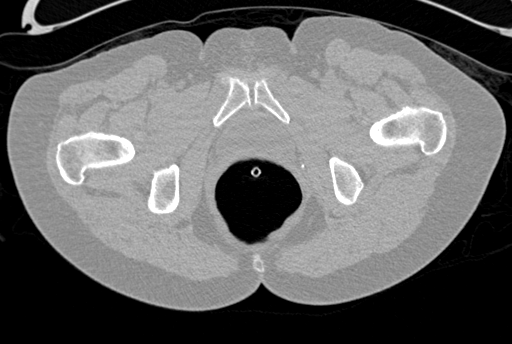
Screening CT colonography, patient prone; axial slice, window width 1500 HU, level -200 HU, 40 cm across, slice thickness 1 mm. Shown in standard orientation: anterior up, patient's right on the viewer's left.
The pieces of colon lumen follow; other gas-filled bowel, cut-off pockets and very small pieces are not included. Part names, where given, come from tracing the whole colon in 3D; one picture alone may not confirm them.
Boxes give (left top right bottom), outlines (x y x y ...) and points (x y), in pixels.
Level: about 18 cm below the iliac crests. One piece of colon lumen.
| Part | Side | Place | Width | Content |
| --- | --- | --- | --- | --- |
| rectum | near the midline | (216 160 301 242) | 5.7 cm | gas-filled, no fluid |
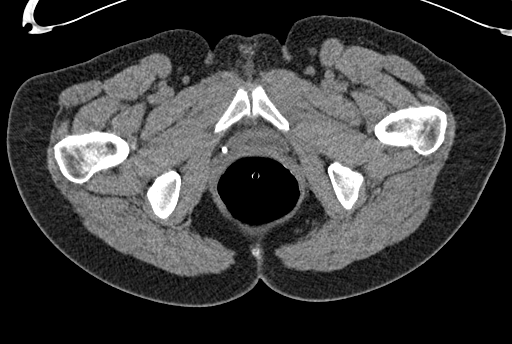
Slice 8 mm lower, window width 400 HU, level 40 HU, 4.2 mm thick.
One piece of colon lumen.
| Part | Side | Place | Width | Content |
| --- | --- | --- | --- | --- |
| rectum | near the midline | (219 160 297 220) | 4.7 cm | gas only |
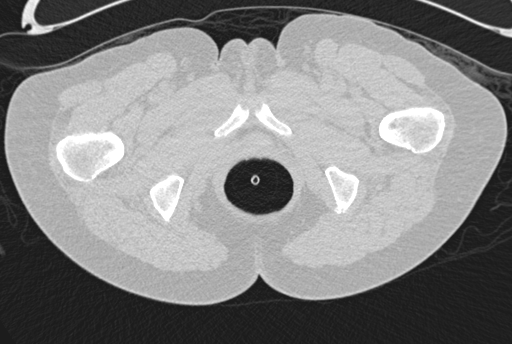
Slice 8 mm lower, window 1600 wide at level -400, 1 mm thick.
One piece of colon lumen.
| Part | Side | Place | Width | Content |
| --- | --- | --- | --- | --- |
| rectum | near the midline | (225 160 292 213) | 4.1 cm | no fluid |